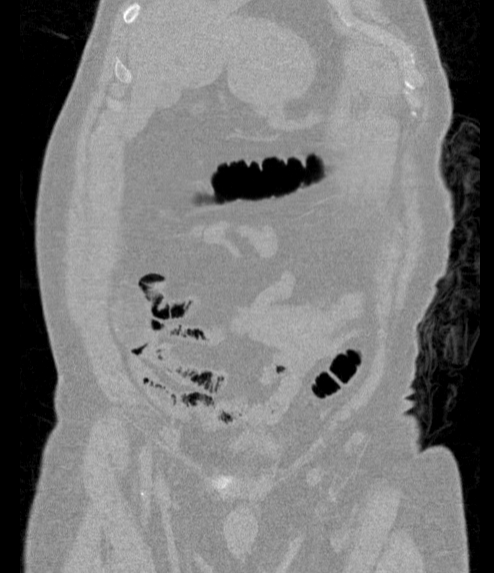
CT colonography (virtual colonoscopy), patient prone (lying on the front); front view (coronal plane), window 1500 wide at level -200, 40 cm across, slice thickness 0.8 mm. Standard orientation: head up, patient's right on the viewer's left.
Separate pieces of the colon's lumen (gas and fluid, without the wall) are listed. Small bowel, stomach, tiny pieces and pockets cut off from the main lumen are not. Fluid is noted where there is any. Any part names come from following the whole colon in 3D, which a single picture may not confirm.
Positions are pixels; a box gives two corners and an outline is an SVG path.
Colon lumen: 4 pieces.
Cecum, on the patient's right, at x1=116 y1=293 x2=147 y2=344: 2.0 cm wide, part gas, part fluid. Transverse colon, across the midline, at x1=213 y1=156 x2=320 y2=201: 2.7 cm wide. Sigmoid colon, on the patient's left, at outline M322 373H326L339 387H337L330 393H325L323 396H320L314 391L313 387L317 385L316 380Z: 1.4 cm wide. Sigmoid colon, on the patient's left, at outline M348 350H351L357 354L359 362L354 365L355 370L347 380L343 381L330 368L337 356L340 354L347 356Z: 1.7 cm wide.